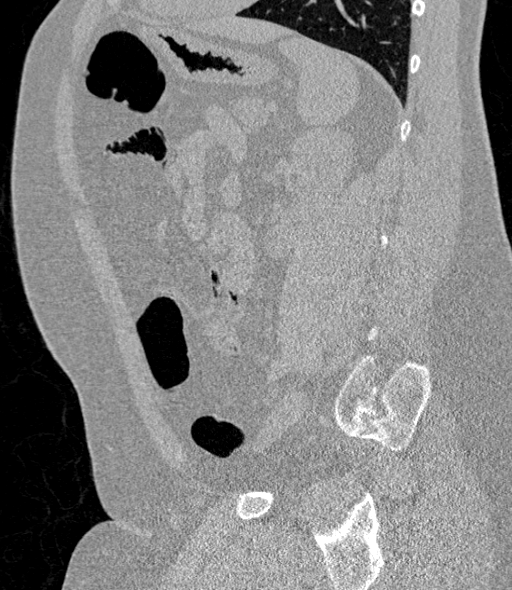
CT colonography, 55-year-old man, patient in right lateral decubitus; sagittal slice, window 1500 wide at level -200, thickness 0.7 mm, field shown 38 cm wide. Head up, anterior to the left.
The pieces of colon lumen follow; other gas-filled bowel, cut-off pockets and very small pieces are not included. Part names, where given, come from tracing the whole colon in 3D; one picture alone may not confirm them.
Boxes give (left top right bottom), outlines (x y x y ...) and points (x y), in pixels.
The plane lies 5 cm left of the midline. The open lumen of the colon shows in 3 places.
| Part | Place | Width | Content |
| --- | --- | --- | --- |
| transverse colon | (86 31 165 112) | 4.1 cm | no fluid |
| sigmoid colon | (136 297 188 388) | 3.2 cm | gas-filled, no fluid |
| sigmoid colon | (191 416 243 456) | 2.4 cm | gas only |